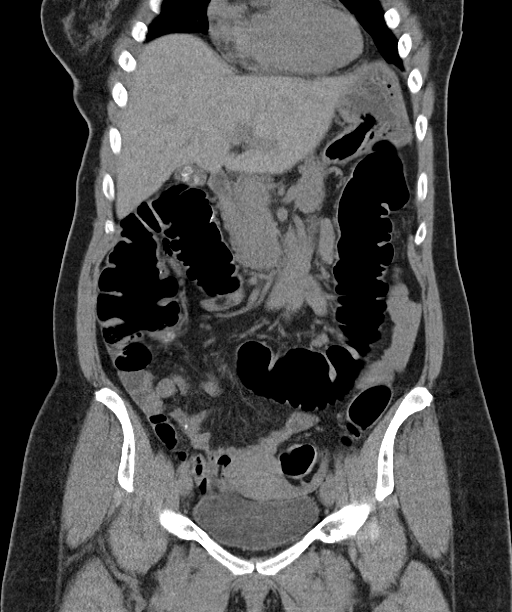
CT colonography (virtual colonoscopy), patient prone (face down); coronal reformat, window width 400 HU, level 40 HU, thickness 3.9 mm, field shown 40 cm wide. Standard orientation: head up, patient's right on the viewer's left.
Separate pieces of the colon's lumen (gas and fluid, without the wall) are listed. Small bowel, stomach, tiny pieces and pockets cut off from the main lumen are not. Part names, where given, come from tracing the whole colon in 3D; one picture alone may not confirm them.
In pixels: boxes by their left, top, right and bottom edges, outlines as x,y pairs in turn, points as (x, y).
Colon lumen: 7 pieces.
1. Cecum near the ascending colon, on the patient's right: (l=96, t=215, r=178, b=343); 4.6 cm wide; part gas, part fluid.
2. Right colic (hepatic) flexure, on the patient's right: (l=139, t=204, r=158, b=229); 0.7 cm wide; filled with gas.
3. Transverse colon running into the right colic (hepatic) flexure, on the patient's right: outline (177,188,180,189,174,192,175,198,194,189,203,194,203,202,207,201,205,206,210,209,207,224,214,224,219,243,231,256,227,265,233,270,226,278,234,280,236,287,233,290,219,293,196,273,195,277,190,276,194,271,192,266,179,257,183,250,180,247,174,249,173,243,180,242,182,237,178,233,172,236,167,233,174,223,170,218,165,222,153,203); 3.0 cm wide; gas-filled, no fluid.
4. Transverse colon, on the patient's left: outline (248,343,268,350,268,376,289,353,304,350,323,357,331,388,339,381,338,371,328,355,334,346,344,349,356,366,340,396,336,394,322,404,306,407,300,401,294,404,287,397,280,400,259,393,243,380,239,353); 3.9 cm wide; gas only.
5. Sigmoid colon, on the patient's left: (l=292, t=446, r=313, b=472); 1.5 cm wide; filled with gas.
6. Left colic (splenic) flexure running into the transverse colon, on the patient's left: outline (379,154,391,154,398,160,407,195,397,208,391,209,384,200,378,204,386,211,378,218,387,219,390,229,385,232,389,237,381,238,375,246,390,245,392,254,388,263,378,263,381,269,374,276,385,287,381,295,373,298,383,305,375,335,360,343,343,328,353,326,341,321,338,315,339,309,347,306,340,300,353,297,337,291,341,282,334,269,343,259,339,252,343,236,339,213,344,191,358,165); 3.5 cm wide; no fluid.
7. Sigmoid-descending junction, on the patient's left: (l=350, t=388, r=388, b=425); 2.1 cm wide; gas-filled, no fluid.